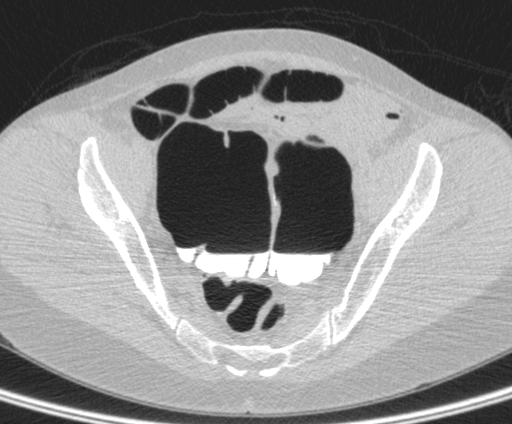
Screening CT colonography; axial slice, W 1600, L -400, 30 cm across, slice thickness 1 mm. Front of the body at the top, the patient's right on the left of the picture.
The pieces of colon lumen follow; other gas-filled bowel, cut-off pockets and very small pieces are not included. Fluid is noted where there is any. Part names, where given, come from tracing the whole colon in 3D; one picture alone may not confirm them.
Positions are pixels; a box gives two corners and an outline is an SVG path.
Position: supine, as the fluid layers on the back side.
Level: about 8 cm below the iliac crests. The open lumen of the colon shows in 3 places.
Stretch from the ascending colon to the cecum, across the midline, at x1=157 y1=123 x2=352 y2=284: 6.2 cm wide, 15% of it is fluid, contrast-tagged, about 730 HU, up to 25 mm deep, fluid at x1=174 y1=243 x2=333 y2=284. Sigmoid colon, near the midline, at outline M215 278L226 288L234 282L240 285L262 286L270 291L268 297L257 308L250 328L240 331L233 328L228 322L229 315L243 302L244 294L247 293L245 291L238 292L223 308L215 309L208 303L213 301L206 298L207 291L204 283Z: 1.3 cm wide. Sigmoid colon near the rectum, near the midline, at x1=263 y1=306 x2=280 y2=327: 0.5 cm wide.
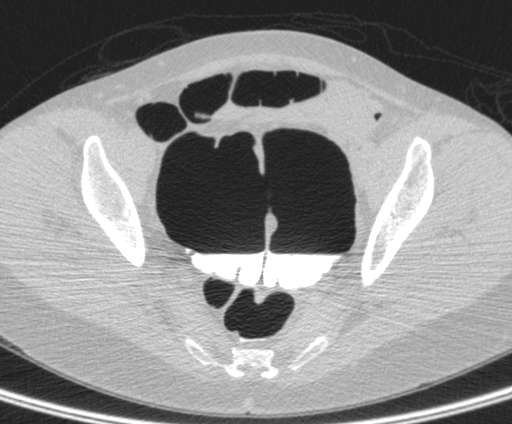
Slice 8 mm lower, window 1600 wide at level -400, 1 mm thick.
Colon lumen: 2 pieces.
Stretch from the ascending colon to the cecum, across the midline, at x1=157 y1=129 x2=354 y2=306: 6.7 cm wide, fluid fills about 20%, contrast-tagged, about 850 HU, up to 27 mm deep, fluid at x1=185 y1=243 x2=342 y2=288. Sigmoid colon near the rectum, near the midline, at outline M244 290L251 292V301L255 306L262 305L269 300L267 298H272L270 296L273 295L288 296L285 299L292 303L285 305L291 308L288 309L290 310L279 328L271 334L249 337L241 335L242 332L238 329L232 330L227 327L226 312L235 304L237 298L242 296L240 294Z: 1.8 cm wide.
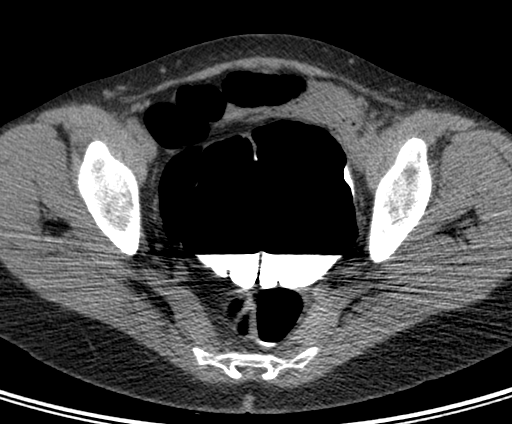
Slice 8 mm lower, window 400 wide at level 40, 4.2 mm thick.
3 separate pieces of colon lumen.
Ascending colon, on the patient's right, at outline M195 150L198 151L187 180L177 238L174 241L164 225L161 197L163 180L167 169L177 158Z: 1.4 cm wide. Stretch from the ascending colon to the cecum, across the midline, at x1=184 y1=123 x2=356 y2=292: 7.5 cm wide, fluid fills about 20%, tagged (910 HU), up to 29 mm deep, fluid at x1=194 y1=243 x2=342 y2=292. Upper rectum or lowest sigmoid colon, near the midline, at outline M274 290L288 292L287 295L293 294V296L295 295L298 298L290 301H298L300 303L296 306L299 308L298 310L290 311L292 313L295 312L296 315L285 332L273 344L265 345L262 343L264 340L262 336L264 335L259 328V323L262 321L259 319L260 307L264 305L261 304L264 302L261 299L263 297L268 298L266 296L272 294L265 292Z: 1.8 cm wide, fluid fills about 5%, tagged (500 HU), up to 5 mm deep, fluid at x1=262 y1=338 x2=276 y2=345.